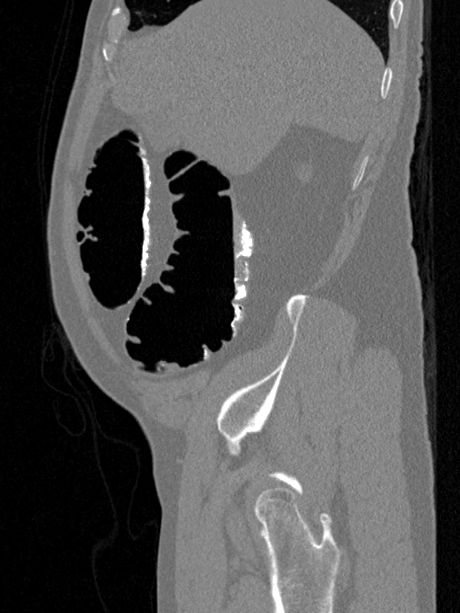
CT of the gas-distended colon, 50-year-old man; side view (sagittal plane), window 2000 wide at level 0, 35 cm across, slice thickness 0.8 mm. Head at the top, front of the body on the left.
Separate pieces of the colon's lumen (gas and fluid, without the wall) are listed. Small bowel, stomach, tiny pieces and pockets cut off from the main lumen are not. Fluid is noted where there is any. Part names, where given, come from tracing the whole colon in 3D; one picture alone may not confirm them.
In pixels: boxes by their left, top, right and bottom edges, outlines as x,y pairs in turn, points as (x, y).
The fluid lies against the posterior wall of the bowel, so the patient is supine.
The plane lies 11 cm right of the midline. 3 separate pieces of colon lumen.
1. Transverse colon running into the right colic (hepatic) flexure: (l=78, t=130, r=150, b=307); 4.6 cm wide; about 10% fluid, tagged bright, near 1000 HU, fluid at outline (138,147,141,147,144,151,144,155,148,164,148,178,150,181,148,188,149,209,146,213,149,227,149,242,146,251,147,258,145,260,146,265,143,280,141,277,140,261,143,242,143,228,141,218,144,209,144,181,142,161,136,153,139,150).
2. Ascending colon near the cecum: outline (199,161,228,181,216,193,234,203,252,238,250,255,239,257,248,269,248,279,239,282,246,291,237,301,243,309,235,335,221,339,215,351,202,343,201,360,185,367,160,359,149,370,128,352,127,341,142,341,129,334,127,323,140,298,152,304,143,294,148,287,175,292,160,277,175,268,168,263,180,252,174,244,190,232,177,226,173,212,173,203,185,193,171,192,169,184); 5.1 cm wide; fluid fills about 10%, contrast-tagged, about 640 HU, up to 18 mm deep, fluid at (l=230, t=205, r=252, b=335).
3. Ascending colon: outline (177,151,189,152,195,158,185,166,180,168,169,178,167,178,165,174,165,161,174,152); 1.3 cm wide.